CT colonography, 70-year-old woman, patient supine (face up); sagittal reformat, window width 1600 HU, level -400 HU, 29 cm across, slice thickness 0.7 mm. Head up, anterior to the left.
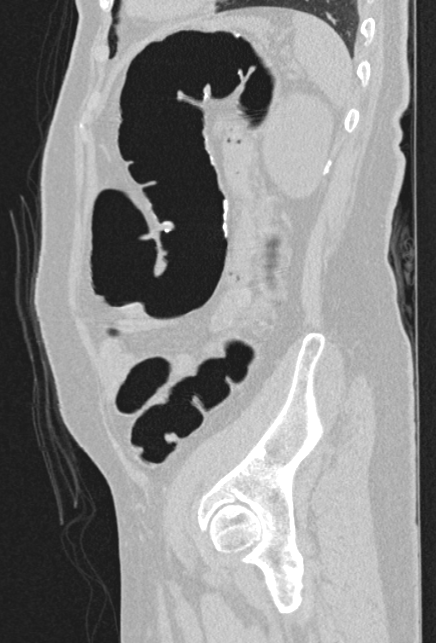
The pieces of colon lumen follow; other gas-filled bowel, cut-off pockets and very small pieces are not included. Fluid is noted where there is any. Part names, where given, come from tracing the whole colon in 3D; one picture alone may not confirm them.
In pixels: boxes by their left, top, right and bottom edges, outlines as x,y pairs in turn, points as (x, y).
The plane lies 8 cm left of the midline. Colon lumen: 3 pieces.
1. Left colic (splenic) flexure running into the transverse colon: outline (192,30,223,31,248,42,272,88,264,115,254,123,240,100,255,64,244,75,237,69,239,82,223,97,212,96,209,82,201,99,176,91,178,102,202,114,203,148,227,204,226,248,203,304,157,317,143,301,111,305,96,293,93,212,102,191,122,192,147,226,137,238,155,243,153,276,162,275,168,251,161,232,175,225,159,220,143,190,157,181,137,182,129,169,134,161,121,154,121,94,139,53,152,42); 5.0 cm wide; a little fluid, tagged (490 HU), up to 4 mm deep, fluid at (l=222, t=199, r=227, b=235).
2. Sigmoid colon: outline (153,358,163,359,168,364,168,374,165,381,139,408,131,412,121,411,116,401,121,386,133,367,142,361); 2.1 cm wide.
3. Sigmoid colon near the descending colon: outline (235,342,252,352,242,379,234,381,225,375,228,393,210,408,205,408,197,393,192,394,189,403,200,413,201,422,184,437,173,430,165,432,166,443,175,445,162,461,144,458,144,448,131,440,137,419,152,406,166,404,173,387,187,377,196,376,205,361,224,359,229,344); 2.2 cm wide.